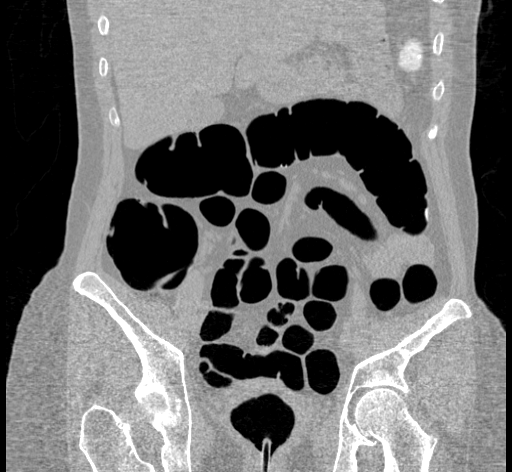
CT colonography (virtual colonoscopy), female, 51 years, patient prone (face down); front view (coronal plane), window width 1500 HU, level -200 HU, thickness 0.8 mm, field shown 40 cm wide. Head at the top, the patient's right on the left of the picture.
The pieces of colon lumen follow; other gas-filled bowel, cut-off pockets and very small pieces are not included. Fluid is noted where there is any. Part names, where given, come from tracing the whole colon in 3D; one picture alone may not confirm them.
Pixels: a box is [left, top, right, bottom], an outline [x, y, x, y, ...], a point [x, y].
7 separate pieces of colon lumen.
| Part | Side | Place | Width | Content |
| --- | --- | --- | --- | --- |
| upper cecum or lowest ascending colon | on the patient's right | [107, 199, 197, 289] | 4.8 cm | gas |
| transverse colon near the right colic (hepatic) flexure | on the patient's right | [135, 124, 252, 197] | 4.0 cm | gas |
| rectum | near the midline | outline [267, 394, 278, 397, 289, 407, 293, 416, 289, 433, 285, 440, 275, 447, 271, 455, 273, 442, 268, 433, 262, 438, 259, 449, 254, 442, 236, 429, 231, 421, 233, 410, 246, 401] | 3.0 cm | gas |
| transverse colon | on the patient's left | outline [315, 99, 334, 99, 346, 104, 363, 102, 375, 109, 376, 119, 383, 116, 402, 131, 410, 143, 408, 161, 418, 163, 426, 188, 425, 225, 420, 231, 412, 233, 404, 225, 392, 224, 376, 201, 379, 197, 366, 187, 360, 175, 364, 169, 355, 169, 338, 150, 327, 155, 313, 155, 310, 150, 307, 158, 300, 159, 294, 148, 294, 159, 289, 164, 263, 166, 255, 158, 253, 162, 247, 135, 250, 124, 261, 116, 276, 117, 282, 109, 291, 115, 292, 106] | 4.2 cm | gas-filled; some tagged residue lies along the wall |
| sigmoid colon | on the patient's left | [306, 350, 339, 393] | 2.4 cm | gas |
| left colic (splenic) flexure | on the patient's left | [400, 42, 422, 69] | 1.6 cm | fluid-filled, almost no gas, tagged bright, near 380 HU |
| sigmoid-descending junction | on the patient's left | [403, 265, 436, 301] | 2.5 cm | gas |